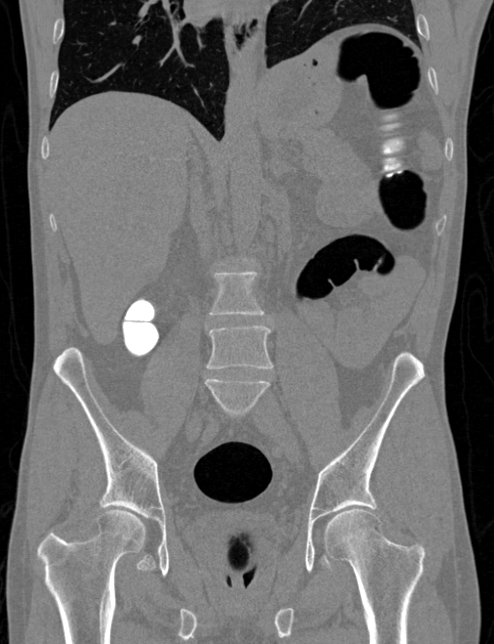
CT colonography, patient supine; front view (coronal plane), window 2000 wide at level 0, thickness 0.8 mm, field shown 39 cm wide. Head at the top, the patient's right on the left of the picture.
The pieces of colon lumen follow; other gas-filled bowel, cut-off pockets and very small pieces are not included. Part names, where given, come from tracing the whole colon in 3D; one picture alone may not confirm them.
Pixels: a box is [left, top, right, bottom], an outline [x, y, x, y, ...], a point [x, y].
7 separate pieces of colon lumen.
1. Colonic loop, on the patient's right: [122, 298, 159, 356]; 2.7 cm wide; filled with fluid, tagged (1390 HU).
2. Colonic loop, near the midline: [194, 442, 271, 502]; 4.7 cm wide; gas-filled, no fluid.
3. Rectum, near the midline: outline [238, 541, 238, 543, 244, 548, 243, 549, 246, 553, 244, 563, 243, 562, 241, 565, 239, 564, 238, 566, 232, 562, 232, 560, 234, 559, 230, 557, 230, 552, 232, 550, 231, 549]; 1.1 cm wide; gas-filled, no fluid.
4. Rectum, near the midline: [243, 571, 253, 586]; 0.6 cm wide; no fluid.
5. Colonic loop, on the patient's left: outline [351, 235, 362, 235, 382, 245, 393, 258, 392, 267, 386, 272, 380, 272, 376, 262, 370, 269, 361, 269, 355, 257, 352, 260, 355, 270, 344, 282, 335, 285, 328, 277, 327, 282, 332, 288, 325, 295, 300, 295, 297, 284, 308, 262, 326, 246]; 2.7 cm wide; almost all gas.
6. Colonic loop, on the patient's left: [339, 33, 418, 108]; 3.9 cm wide; no fluid.
7. Colonic loop, on the patient's left: [380, 134, 425, 228]; 3.3 cm wide; about 30% fluid, contrast-tagged, about 460 HU, fluid at [380, 134, 404, 179].